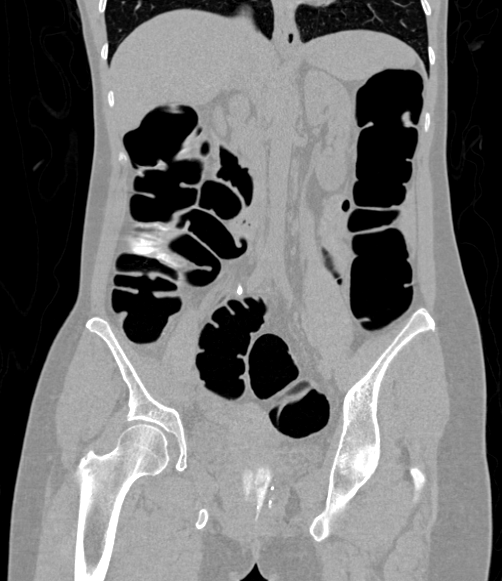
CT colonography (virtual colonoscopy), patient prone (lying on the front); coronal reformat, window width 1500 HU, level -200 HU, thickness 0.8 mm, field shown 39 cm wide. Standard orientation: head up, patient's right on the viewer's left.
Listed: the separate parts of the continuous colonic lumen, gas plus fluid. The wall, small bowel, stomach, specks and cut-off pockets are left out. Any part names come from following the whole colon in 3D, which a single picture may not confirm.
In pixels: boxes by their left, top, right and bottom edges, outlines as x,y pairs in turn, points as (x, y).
The open lumen of the colon shows in 10 places.
| Part | Side | Place | Width | Content |
| --- | --- | --- | --- | --- |
| cecum | on the patient's right | outline (117,275,136,278,146,276,152,281,160,278,175,285,175,289,151,291,156,298,178,298,180,301,178,311,167,317,155,339,137,342,126,334,123,325,128,312,125,309,115,311,113,290,132,294,137,294,139,290,116,285,114,279) | 3.1 cm | no fluid |
| cecum near the ascending colon | on the patient's right | outline (123,254,131,254,155,259,161,264,172,269,175,278,159,271,158,268,157,270,149,270,148,272,119,272,119,269,116,265,117,260) | 1.5 cm | gas-filled; some tagged residue lies along the wall |
| hepatic flexure running into the ascending colon | on the patient's right | outline (181,107,192,109,197,119,172,160,199,163,200,176,196,182,178,183,182,189,196,190,195,200,174,210,168,220,138,220,131,213,131,198,156,196,135,190,135,178,142,178,147,170,166,171,169,166,158,158,154,165,135,163,134,167,124,136,138,128,155,109,182,114) | 3.5 cm | gas-filled; some tagged residue lies along the wall |
| sigmoid colon near the rectum | on the patient's right | outline (246,298,262,301,265,308,263,322,257,330,248,333,245,354,235,356,244,366,237,377,243,382,241,394,227,398,207,387,201,378,196,359,205,349,200,347,199,340,207,324,216,329,219,327,212,319,217,309,224,306,234,316,236,314,228,302,238,301,247,309) | 3.0 cm | no fluid |
| sigmoid colon | near the midline | (l=249, t=334, r=297, b=398) | 3.4 cm | gas-filled, no fluid |
| rectum | near the midline | (l=254, t=469, r=270, b=485) | 1.1 cm | fluid-filled, almost no gas, contrast-tagged, about 350 HU |
| sigmoid colon | on the patient's left | outline (312,389,319,395,323,395,327,401,328,418,326,423,302,437,292,437,282,432,272,422,270,412,276,408,275,420,278,425,284,407,300,401) | 2.7 cm | filled with gas |
| descending colon | on the patient's left | (l=348, t=209, r=397, b=231) | 1.6 cm | no fluid |
| descending colon near the sigmoid colon | on the patient's left | (l=350, t=229, r=412, b=329) | 4.2 cm | filled with gas |
| descending colon running into the splenic flexure | on the patient's left | (l=353, t=70, r=422, b=206) | 3.9 cm | gas-filled, no fluid |